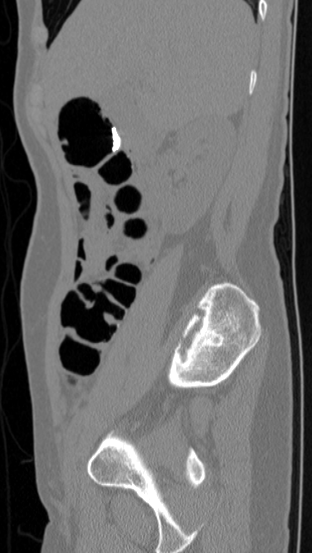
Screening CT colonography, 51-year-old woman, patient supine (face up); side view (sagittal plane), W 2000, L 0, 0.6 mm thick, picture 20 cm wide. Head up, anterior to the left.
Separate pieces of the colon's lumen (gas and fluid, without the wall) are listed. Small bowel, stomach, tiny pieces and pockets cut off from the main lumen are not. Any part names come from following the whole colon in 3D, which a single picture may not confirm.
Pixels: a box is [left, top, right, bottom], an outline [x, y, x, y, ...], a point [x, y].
The plane lies 6 cm right of the midline. Colon lumen: 8 pieces.
Right colic (hepatic) flexure running into the ascending colon at [58, 97, 111, 165]: 2.6 cm wide, gas-filled; some tagged residue lies along the wall. Cecum-ascending junction at [60, 337, 98, 374]: 1.8 cm wide, gas-filled, no fluid. Ascending colon near the cecum at outline [81, 284, 87, 284, 96, 294, 101, 292, 110, 303, 123, 310, 121, 318, 116, 318, 109, 311, 102, 312, 104, 322, 109, 326, 115, 326, 106, 341, 105, 338, 100, 341, 90, 341, 80, 336, 73, 325, 62, 324, 62, 303, 69, 292, 76, 294, 86, 310, 91, 309, 95, 304, 94, 299, 86, 299, 79, 290, 78, 287]: 1.8 cm wide, filled with gas. Ascending colon near the right colic (hepatic) flexure at [99, 152, 130, 183]: 1.5 cm wide, gas only. Ascending colon at outline [109, 279, 113, 280, 114, 282, 124, 284, 127, 287, 134, 288, 134, 297, 128, 306, 122, 304, 120, 301, 116, 299, 111, 292, 106, 290, 102, 286, 102, 284, 104, 284]: 1.0 cm wide, gas-filled, no fluid. Ascending colon at [115, 186, 140, 211]: 1.4 cm wide, gas-filled, no fluid. Ascending colon at [116, 264, 140, 283]: 1.0 cm wide, filled with gas. Ascending colon at [125, 219, 145, 237]: 1.1 cm wide, filled with gas.